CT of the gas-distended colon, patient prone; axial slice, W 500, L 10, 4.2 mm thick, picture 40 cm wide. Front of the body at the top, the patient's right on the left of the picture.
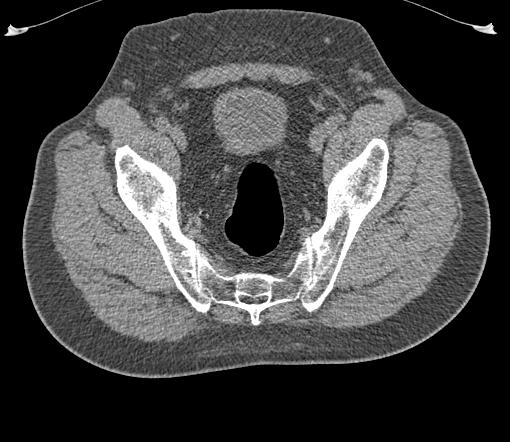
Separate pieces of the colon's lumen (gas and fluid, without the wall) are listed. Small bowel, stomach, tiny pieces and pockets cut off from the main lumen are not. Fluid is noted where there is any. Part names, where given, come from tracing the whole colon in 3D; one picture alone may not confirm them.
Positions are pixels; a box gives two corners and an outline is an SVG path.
The slice lies about 9 cm below the top of the iliac crests. One piece of colon lumen.
| Part | Side | Place | Width |
| --- | --- | --- | --- |
| rectum near the sigmoid colon | near the midline | x1=226 y1=166 x2=282 y2=254 | 3.9 cm |
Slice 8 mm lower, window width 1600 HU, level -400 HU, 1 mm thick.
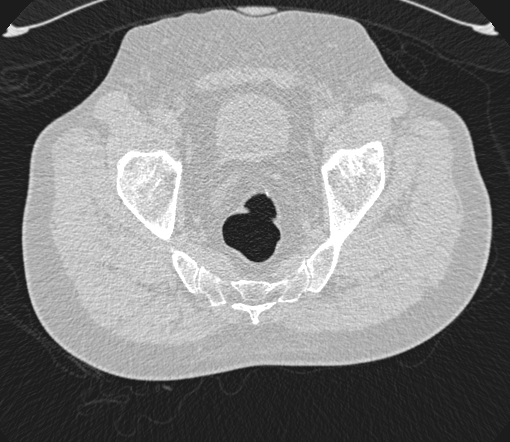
The open lumen of the colon shows in one place.
| Part | Side | Place | Width |
| --- | --- | --- | --- |
| rectum | near the midline | outline M261 194L265 195L274 207V217L269 218L278 230L279 238L267 258L254 261L226 243L223 226L229 217L249 213L250 209L245 206L246 202Z | 3.3 cm |
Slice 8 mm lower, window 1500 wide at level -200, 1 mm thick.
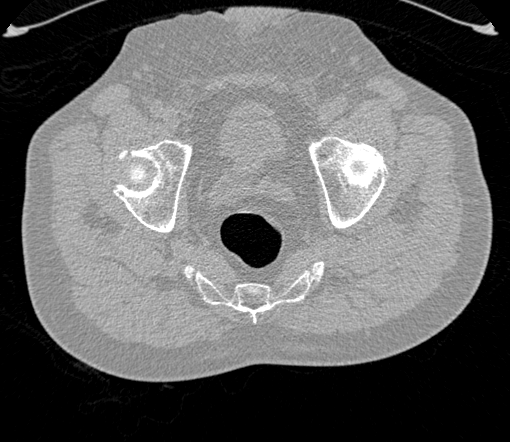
Colon lumen: one piece.
| Part | Side | Place | Width | Content |
| --- | --- | --- | --- | --- |
| rectum | near the midline | x1=221 y1=214 x2=280 y2=267 | 3.4 cm | gas, with bright residue at its wall |